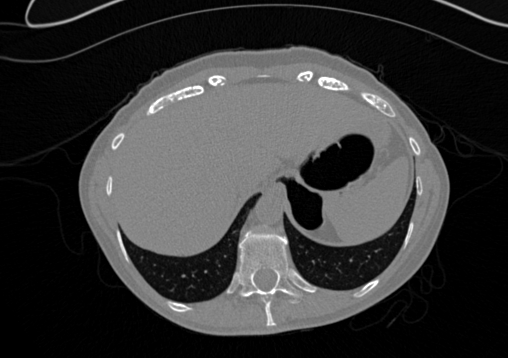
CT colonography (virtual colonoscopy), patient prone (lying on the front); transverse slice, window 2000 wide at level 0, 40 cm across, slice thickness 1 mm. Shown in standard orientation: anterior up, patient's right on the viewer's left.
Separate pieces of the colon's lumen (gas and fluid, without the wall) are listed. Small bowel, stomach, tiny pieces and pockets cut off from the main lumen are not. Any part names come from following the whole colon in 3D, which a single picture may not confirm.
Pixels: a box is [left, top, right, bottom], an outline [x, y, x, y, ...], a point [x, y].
Height: about 17 cm above the iliac crests. One piece of colon lumen.
Splenic flexure, on the patient's left, at [301, 135, 372, 189]: 2.9 cm wide, filled with gas.